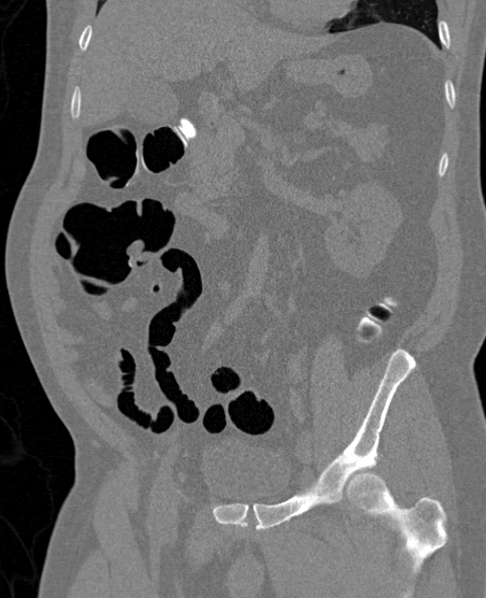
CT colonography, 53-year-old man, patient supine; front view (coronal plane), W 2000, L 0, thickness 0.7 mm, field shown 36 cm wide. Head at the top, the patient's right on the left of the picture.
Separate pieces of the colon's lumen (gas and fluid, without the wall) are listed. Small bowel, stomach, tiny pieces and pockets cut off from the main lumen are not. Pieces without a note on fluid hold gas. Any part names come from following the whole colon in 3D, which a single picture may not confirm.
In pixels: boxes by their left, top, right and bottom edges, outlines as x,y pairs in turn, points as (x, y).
Colon lumen: 8 pieces.
1. Upper cecum or lowest ascending colon, on the patient's right: (l=56, t=233, r=70, b=258); 1.0 cm wide.
2. Cecum near the ascending colon, on the patient's right: outline (145,199,158,201,162,210,173,216,165,244,151,251,144,250,142,239,133,240,125,248,130,269,118,282,77,270,73,261,81,245,64,227,67,212,78,204,89,203,109,213,127,201,134,201,140,217); 3.6 cm wide.
3. Upper cecum or lowest ascending colon, on the patient's right: (l=83, t=282, r=105, b=294); 0.6 cm wide.
4. Hepatic flexure, on the patient's right: (l=87, t=130, r=135, b=187); 2.8 cm wide; gas-filled; some tagged residue lies along the wall.
5. Transverse colon near the hepatic flexure, on the patient's right: outline (183,118,189,120,193,125,195,136,186,142,179,137,178,139,183,147,182,155,175,162,169,160,168,166,164,169,156,172,151,170,146,164,143,153,143,144,147,134,150,133,154,137,155,130,166,127,176,136,177,133,174,128,180,124,180,120); 2.2 cm wide; about 20% fluid, tagged (1050 HU), fluid at (l=174, t=122, r=196, b=141).
6. Sigmoid colon, near the midline: (l=211, t=368, r=238, b=392); 1.4 cm wide.
7. Upper rectum or lowest sigmoid colon, near the midline: (l=229, t=391, r=273, b=434); 2.4 cm wide.
8. Descending colon, on the patient's left: outline (385,299,392,299,396,303,394,306,389,307,389,315,379,326,380,331,375,337,361,337,359,330,361,319,368,314,375,304,382,303); 1.5 cm wide; part gas, part fluid.